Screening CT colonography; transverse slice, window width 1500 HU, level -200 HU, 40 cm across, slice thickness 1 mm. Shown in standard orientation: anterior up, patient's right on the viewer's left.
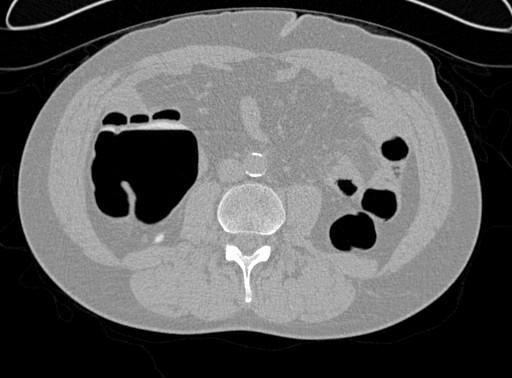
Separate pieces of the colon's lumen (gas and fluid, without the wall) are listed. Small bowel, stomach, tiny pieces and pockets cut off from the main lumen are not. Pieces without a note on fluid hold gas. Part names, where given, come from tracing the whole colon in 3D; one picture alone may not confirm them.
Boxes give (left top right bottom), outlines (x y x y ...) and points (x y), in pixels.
Patient prone (face down): fluid settles along the anterior wall.
Height: about 3 cm above the iliac crests. The open lumen of the colon shows in 2 places.
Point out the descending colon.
On the patient's left, (330 213 375 249), 2.4 cm wide.
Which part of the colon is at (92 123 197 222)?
Cecum near the ascending colon, 5.7 cm wide, a little fluid, tagged (300 HU), up to 6 mm deep, fluid at (145 123 184 130).